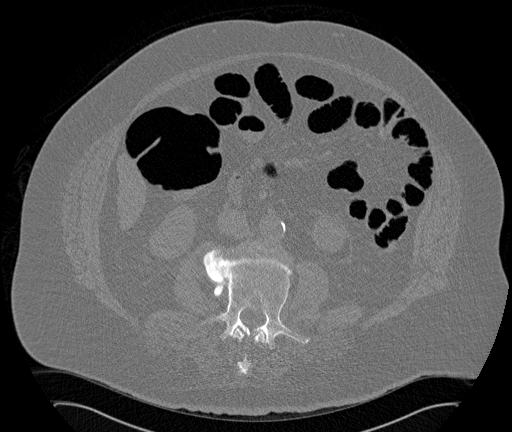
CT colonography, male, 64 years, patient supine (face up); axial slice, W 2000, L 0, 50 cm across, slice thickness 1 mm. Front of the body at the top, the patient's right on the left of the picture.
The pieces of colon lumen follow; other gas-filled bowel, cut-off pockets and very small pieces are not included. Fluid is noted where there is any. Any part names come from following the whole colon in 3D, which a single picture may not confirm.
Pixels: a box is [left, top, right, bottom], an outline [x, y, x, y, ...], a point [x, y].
Level: about 4 cm above the iliac crests. 2 separate pieces of colon lumen.
Colonic loop, on the patient's right, at [126, 107, 221, 194]: 5.5 cm wide, under 5% fluid, up to 6 mm deep, fluid at [174, 189, 188, 194]. Colonic loop, on the patient's left, at outline [348, 161, 354, 162, 356, 165, 354, 169, 363, 182, 361, 187, 353, 191, 345, 187, 332, 187, 328, 182, 327, 177, 329, 172, 340, 167]: 2.1 cm wide.